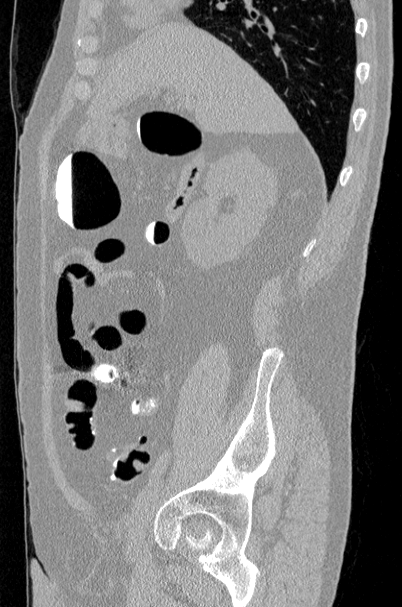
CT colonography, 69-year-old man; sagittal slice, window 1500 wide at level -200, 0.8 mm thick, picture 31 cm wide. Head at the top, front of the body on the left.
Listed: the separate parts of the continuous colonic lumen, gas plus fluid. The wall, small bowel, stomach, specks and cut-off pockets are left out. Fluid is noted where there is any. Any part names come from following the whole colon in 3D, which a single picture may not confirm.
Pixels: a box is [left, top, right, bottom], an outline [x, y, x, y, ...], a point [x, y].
The fluid lies against the front wall of the bowel, so the patient is prone (lying on the front).
The plane lies 6 cm right of the midline. The open lumen of the colon shows in 5 places.
1. Transverse colon: [55, 151, 120, 228]; 4.6 cm wide; 25% of it is fluid, tagged (1050 HU), up to 15 mm deep, fluid at [55, 154, 74, 226].
2. Sigmoid colon: outline [85, 411, 91, 412, 91, 415, 88, 417, 88, 422, 90, 424, 89, 429, 93, 439, 91, 444, 86, 449, 82, 449, 76, 444, 75, 437, 77, 434, 75, 432, 69, 431, 75, 427, 75, 423, 72, 421, 68, 422, 66, 420, 66, 416, 68, 413, 71, 412, 81, 413]; 1.3 cm wide.
3. Sigmoid colon: outline [82, 380, 91, 383, 94, 387, 96, 397, 91, 408, 88, 406, 86, 408, 85, 403, 80, 399, 68, 396, 70, 388, 77, 381]; 1.5 cm wide.
4. Sigmoid colon: outline [133, 451, 145, 453, 148, 455, 148, 459, 146, 462, 138, 458, 134, 458, 131, 461, 132, 467, 136, 472, 139, 473, 135, 474, 129, 479, 122, 479, 118, 476, 112, 478, 111, 476, 114, 475, 117, 470, 117, 467, 113, 464, 113, 462, 116, 460, 125, 463, 130, 453]; 1.3 cm wide; gas-filled; some tagged residue lies along the wall.
5. Transverse colon near the right colic (hepatic) flexure: [141, 112, 200, 154]; 3.1 cm wide; gas, with bright residue at its wall.